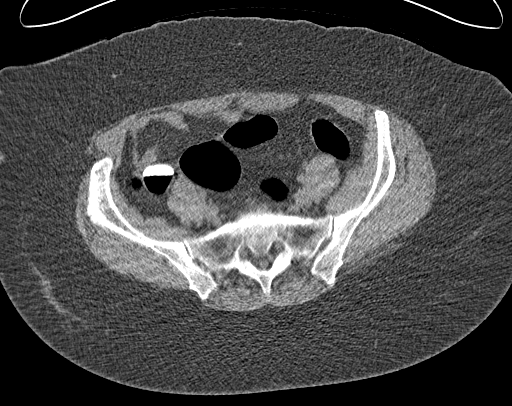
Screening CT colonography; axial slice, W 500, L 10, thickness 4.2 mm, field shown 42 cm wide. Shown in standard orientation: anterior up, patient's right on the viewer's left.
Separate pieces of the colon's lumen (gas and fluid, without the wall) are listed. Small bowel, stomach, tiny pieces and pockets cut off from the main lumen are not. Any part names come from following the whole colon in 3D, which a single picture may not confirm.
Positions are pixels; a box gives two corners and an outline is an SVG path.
Patient prone (face down): fluid settles along the anterior wall.
The slice lies about 4 cm below the iliac crests. The open lumen of the colon shows in 5 places.
1. Colon, on the patient's right: outline M155 165L167 166L172 171V173L168 177H160L163 181L167 179L168 180L166 185L161 190H151L146 183L154 179L155 177L145 176L143 174L147 168Z; 1.3 cm wide; 60% of it is fluid, contrast-tagged, about 920 HU, up to 12 mm deep, fluid at x1=143 y1=165 x2=172 y2=178.
2. Colon, on the patient's right: x1=181 y1=142 x2=239 y2=188; 3.4 cm wide; gas only.
3. Colon, near the midline: x1=224 y1=116 x2=276 y2=145; 1.9 cm wide; no fluid.
4. Colon, near the midline: x1=267 y1=182 x2=283 y2=197; 1.0 cm wide; no fluid.
5. Colon, on the patient's left: x1=313 y1=121 x2=346 y2=155; 2.0 cm wide; filled with gas.